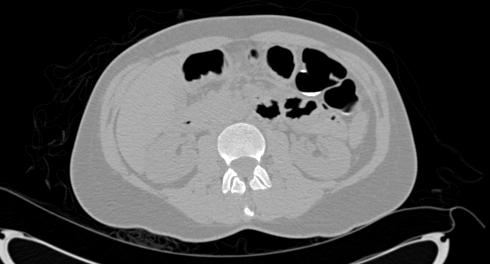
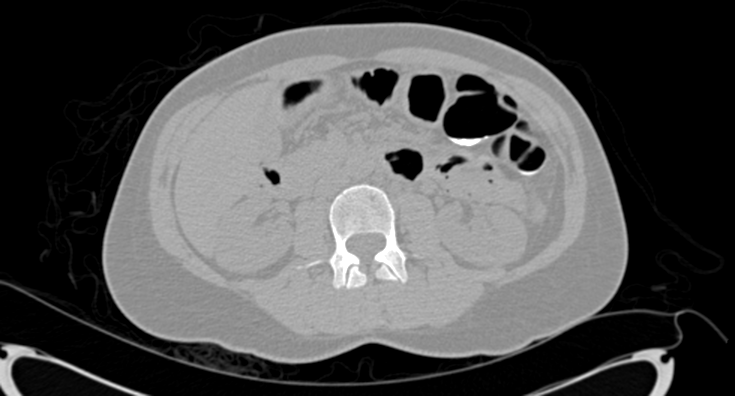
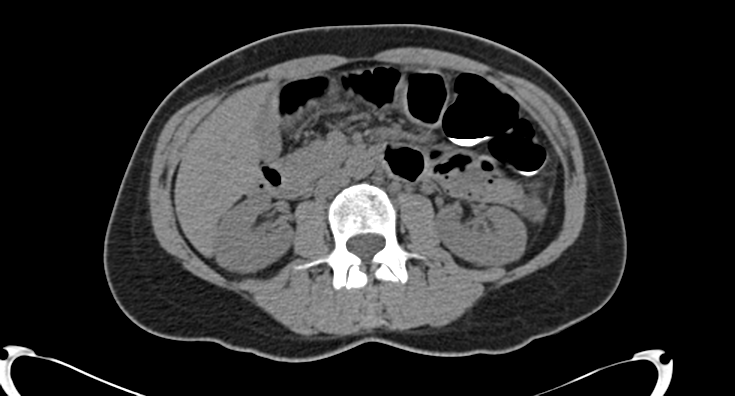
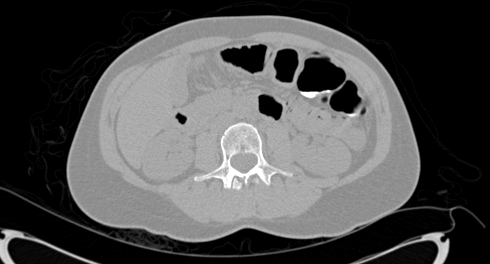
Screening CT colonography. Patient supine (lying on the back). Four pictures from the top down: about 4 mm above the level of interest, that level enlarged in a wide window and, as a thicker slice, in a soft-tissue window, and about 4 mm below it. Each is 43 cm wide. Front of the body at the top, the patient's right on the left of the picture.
Height: about 6 cm above the top of the iliac crests.
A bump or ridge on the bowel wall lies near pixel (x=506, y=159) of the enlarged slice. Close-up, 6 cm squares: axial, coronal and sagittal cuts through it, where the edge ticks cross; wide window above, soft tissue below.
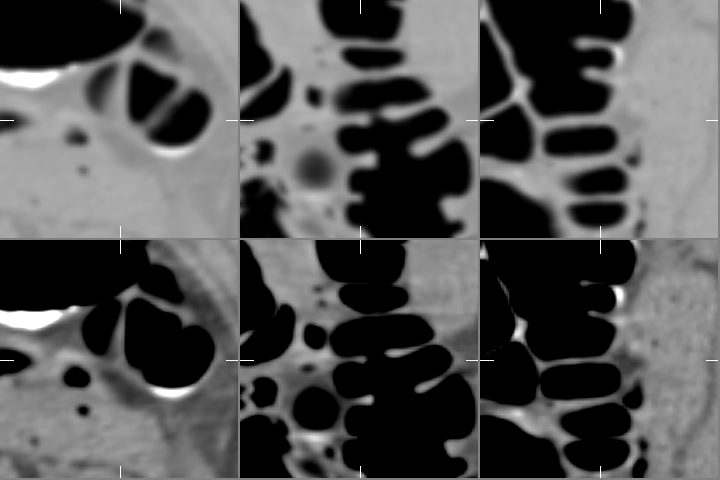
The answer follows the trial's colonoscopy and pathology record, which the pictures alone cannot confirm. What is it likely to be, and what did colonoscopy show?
No polyp was recorded on CT colonography or optical colonoscopy, so a look-alike is likely.